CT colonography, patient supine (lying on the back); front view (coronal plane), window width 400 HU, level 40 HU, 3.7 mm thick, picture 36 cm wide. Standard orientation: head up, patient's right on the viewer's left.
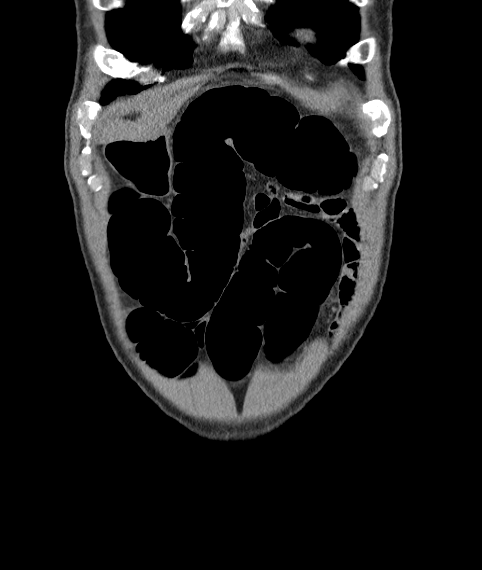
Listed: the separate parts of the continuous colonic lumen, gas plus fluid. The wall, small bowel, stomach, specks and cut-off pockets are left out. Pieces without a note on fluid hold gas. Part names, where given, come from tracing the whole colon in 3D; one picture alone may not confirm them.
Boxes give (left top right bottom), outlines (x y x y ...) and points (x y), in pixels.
5 separate pieces of colon lumen.
Transverse colon, across the midline, at outline (236 86 287 102 297 113 294 130 310 117 327 121 346 144 354 170 336 192 320 192 319 184 313 191 291 188 276 172 268 175 244 157 232 136 224 137 244 181 235 260 211 306 196 318 179 320 122 287 113 268 109 223 139 200 157 201 169 218 164 235 182 253 184 281 193 280 187 252 196 249 182 246 174 230 175 220 186 218 173 212 175 198 189 192 175 188 176 168 186 163 175 156 175 131 194 101 213 89): 4.8 cm wide. Transverse colon running into the right colic (hepatic) flexure, on the patient's right, at (111 192 134 209): 1.0 cm wide. Cecum near the ascending colon, on the patient's right, at outline (140 309 154 312 157 315 156 317 158 321 153 324 138 339 135 339 130 332 128 320 134 311): 1.6 cm wide. Cecum, on the patient's right, at (139 320 196 373): 3.1 cm wide. Sigmoid colon, on the patient's left, at outline (286 217 317 221 331 228 340 251 337 272 323 299 310 303 316 307 315 315 304 337 285 352 273 355 268 352 266 324 278 295 294 295 280 286 281 270 299 252 313 250 314 246 308 239 300 245 292 244 277 265 262 254 261 259 274 269 275 282 269 287 272 296 263 320 254 324 260 342 247 370 236 377 226 376 217 369 208 351 208 325 231 281 242 272 244 256 253 251 254 235): 3.8 cm wide.